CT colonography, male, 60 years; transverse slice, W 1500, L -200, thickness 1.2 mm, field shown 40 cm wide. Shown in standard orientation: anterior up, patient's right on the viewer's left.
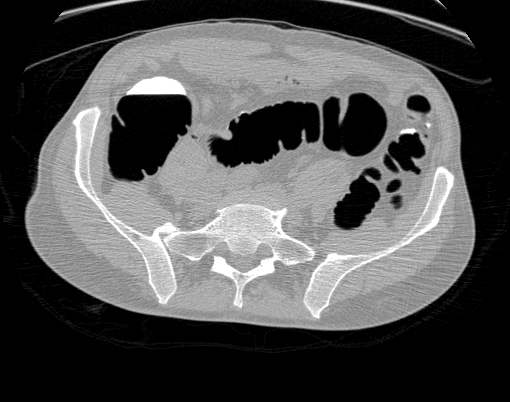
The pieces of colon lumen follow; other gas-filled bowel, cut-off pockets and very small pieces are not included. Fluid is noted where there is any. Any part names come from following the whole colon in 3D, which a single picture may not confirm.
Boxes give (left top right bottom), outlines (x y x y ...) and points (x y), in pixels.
Patient prone: fluid settles along the front wall.
Height: about 4 cm below the iliac crests. The open lumen of the colon shows in 9 places.
Cecum, on the patient's right, at (109 77 190 180): 5.0 cm wide, 15% of it is fluid, tagged (1030 HU), up to 16 mm deep, fluid at (126 77 185 96). Sigmoid colon, across the midline, at outline (285 102 316 106 319 123 316 140 307 140 304 127 300 130 300 142 294 148 287 149 279 138 278 151 267 160 246 163 242 160 233 166 225 165 212 153 210 145 215 139 229 141 233 137 229 128 233 120 236 124 242 114 250 115): 3.6 cm wide. Sigmoid colon, on the patient's left, at (323 94 385 155): 3.3 cm wide. Sigmoid-descending junction, on the patient's left, at outline (360 176 363 176 369 183 375 186 379 196 373 202 370 211 364 214 359 225 349 228 339 226 335 221 336 214 334 210 338 205 337 203 342 201 346 194 351 193 351 184): 2.2 cm wide. Sigmoid-descending junction, on the patient's left, at (365 169 379 179): 0.5 cm wide. Sigmoid colon near the descending colon, on the patient's left, at (385 155 396 170): 0.5 cm wide. Transverse colon, on the patient's left, at (387 180 399 191): 0.7 cm wide. Sigmoid colon, on the patient's left, at outline (415 133 418 135 418 140 423 146 424 152 419 157 411 155 409 159 419 170 418 173 411 169 404 169 390 154 388 149 392 142 397 144 400 141 399 138 401 136 408 134 413 135): 1.6 cm wide, gas, with bright residue at its wall. Sigmoid colon, on the patient's left, at (408 96 429 111): 1.1 cm wide.